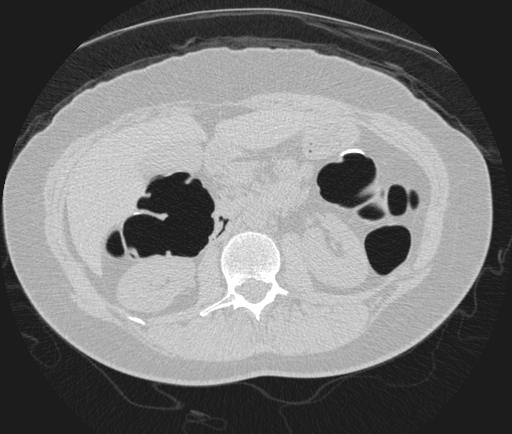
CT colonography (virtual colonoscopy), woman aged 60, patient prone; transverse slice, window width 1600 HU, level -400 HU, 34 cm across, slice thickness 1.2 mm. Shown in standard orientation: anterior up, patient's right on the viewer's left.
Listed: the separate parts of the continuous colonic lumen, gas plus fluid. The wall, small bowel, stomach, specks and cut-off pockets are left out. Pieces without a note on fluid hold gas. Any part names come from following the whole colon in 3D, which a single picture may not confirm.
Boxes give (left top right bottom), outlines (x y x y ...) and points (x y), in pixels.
Height: about 7 cm above the top of the iliac crests. Colon lumen: 6 pieces.
1. Ascending colon near the hepatic flexure, on the patient's right: (107 232 123 255); 1.0 cm wide.
2. Hepatic flexure, on the patient's right: (123 173 213 256); 3.1 cm wide.
3. Transverse colon near the splenic flexure, on the patient's left: (317 149 374 206); 2.7 cm wide; 5% of it is fluid, tagged (790 HU), up to 5 mm deep, fluid at (341 149 362 155).
4. Splenic flexure, on the patient's left: (359 206 382 218); 0.8 cm wide.
5. Descending colon near the splenic flexure, on the patient's left: (365 226 409 274); 2.7 cm wide.
6. Transverse colon, on the patient's left: (388 186 406 214); 1.3 cm wide.